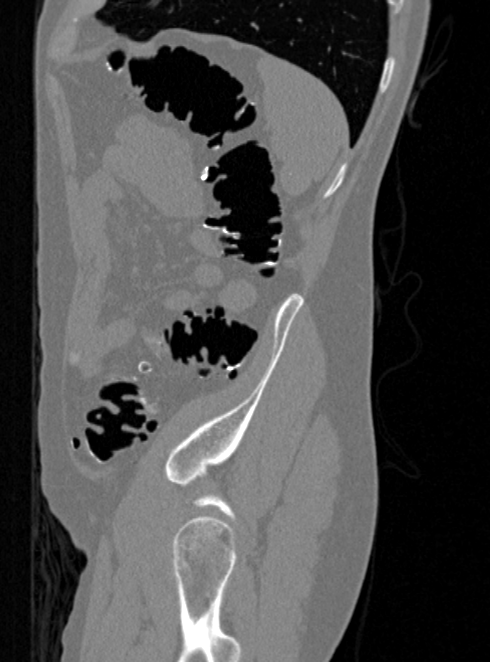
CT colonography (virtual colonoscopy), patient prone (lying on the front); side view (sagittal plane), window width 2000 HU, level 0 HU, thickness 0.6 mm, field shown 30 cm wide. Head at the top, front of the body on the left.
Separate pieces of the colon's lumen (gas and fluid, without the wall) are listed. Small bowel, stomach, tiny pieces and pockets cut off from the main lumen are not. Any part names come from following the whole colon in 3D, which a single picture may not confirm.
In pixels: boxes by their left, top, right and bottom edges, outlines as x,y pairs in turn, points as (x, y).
The plane lies 11 cm left of the midline. The open lumen of the colon shows in 5 places.
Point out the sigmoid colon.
Outline (115,383,130,383,136,386,136,394,122,394,119,397,122,401,134,401,140,404,142,407,135,408,133,412,138,416,144,416,144,420,140,427,133,427,126,422,121,423,120,430,123,433,135,435,130,439,129,445,111,450,111,455,102,460,92,450,86,429,96,434,103,434,105,429,98,423,90,422,88,414,100,408,105,408,116,416,121,412,117,403,101,397,101,391,105,386), 1.3 cm wide, gas-filled; some tagged residue lies along the wall.
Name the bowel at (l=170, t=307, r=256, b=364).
Sigmoid-descending junction, 1.9 cm wide, gas-filled, no fluid.
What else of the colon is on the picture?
Left colic (splenic) flexure, (l=109, t=51, r=124, b=68), 0.8 cm wide, no fluid.
Descending colon running into the left colic (splenic) flexure, outline (163,46,168,46,171,53,182,46,203,56,209,66,218,66,241,84,235,98,238,101,244,97,245,101,234,112,233,120,238,121,252,106,251,123,234,131,226,129,221,144,208,146,209,140,221,132,207,136,193,131,191,110,184,120,179,120,169,110,167,100,159,111,146,105,148,94,141,95,145,86,133,85,129,63,131,59,155,58), 3.3 cm wide, filled with gas.
Descending colon, outline (248,142,255,142,267,152,271,167,273,181,269,191,277,198,280,214,272,215,266,222,280,223,281,227,280,232,270,236,276,245,268,247,267,252,277,253,276,260,244,260,242,252,226,255,225,249,239,246,224,238,240,239,242,233,228,230,226,225,205,222,208,218,219,220,232,210,221,207,222,201,214,195,216,183,228,175,219,172,213,181,206,181,209,168,218,168,223,155), 2.8 cm wide, gas, with bright residue at its wall.